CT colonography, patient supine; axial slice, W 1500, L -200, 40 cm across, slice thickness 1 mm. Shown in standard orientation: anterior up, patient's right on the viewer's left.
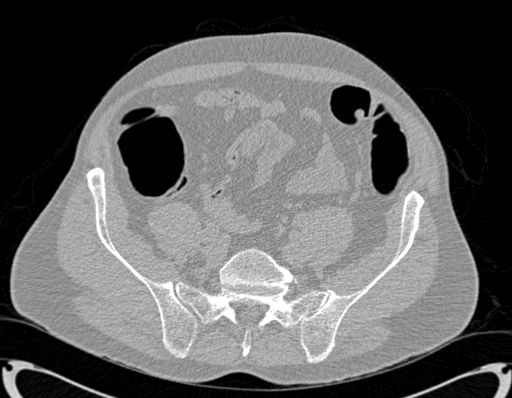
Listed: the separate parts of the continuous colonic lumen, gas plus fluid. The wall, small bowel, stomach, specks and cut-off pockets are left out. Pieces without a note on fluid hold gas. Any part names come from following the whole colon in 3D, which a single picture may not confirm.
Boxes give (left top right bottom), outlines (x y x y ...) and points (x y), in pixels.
The slice lies about 5 cm below the iliac crests. 4 separate pieces of colon lumen.
1. Cecum, on the patient's right: (118 117 183 195); 4.6 cm wide.
2. Cecum, on the patient's right: outline (143 108 152 109 153 112 137 121 130 123 122 123 122 120 128 113); 0.9 cm wide.
3. Sigmoid colon, on the patient's left: (331 86 369 123); 2.2 cm wide.
4. Junction of the sigmoid and descending colon, on the patient's left: (372 114 407 193); 2.8 cm wide.
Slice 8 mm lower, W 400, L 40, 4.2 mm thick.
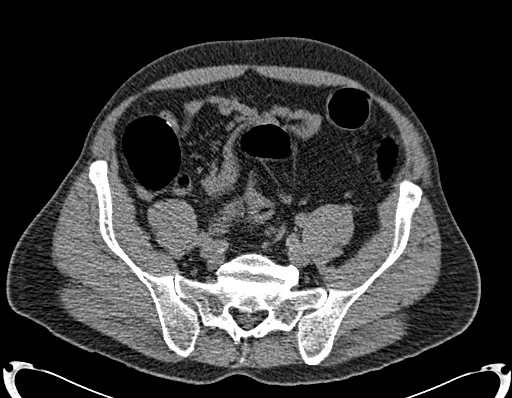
The open lumen of the colon shows in 4 places.
1. Cecum, on the patient's right: (124 117 178 186); 4.0 cm wide.
2. Sigmoid colon, near the midline: (244 126 288 155); 2.3 cm wide.
3. Sigmoid colon, on the patient's left: (330 89 366 126); 2.8 cm wide.
4. Junction of the sigmoid and descending colon, on the patient's left: (382 147 392 167); 0.7 cm wide.
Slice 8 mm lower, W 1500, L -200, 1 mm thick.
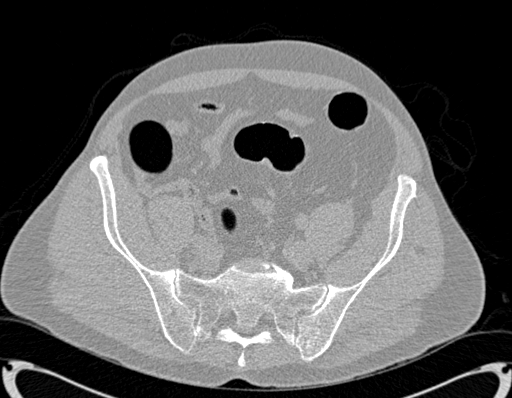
The open lumen of the colon shows in 4 places.
1. Cecum, on the patient's right: (130 121 171 171); 3.1 cm wide.
2. Sigmoid colon, near the midline: (222 210 234 227); 0.8 cm wide.
3. Sigmoid colon, near the midline: (234 123 303 170); 2.6 cm wide.
4. Sigmoid colon, on the patient's left: (329 93 366 128); 2.8 cm wide.